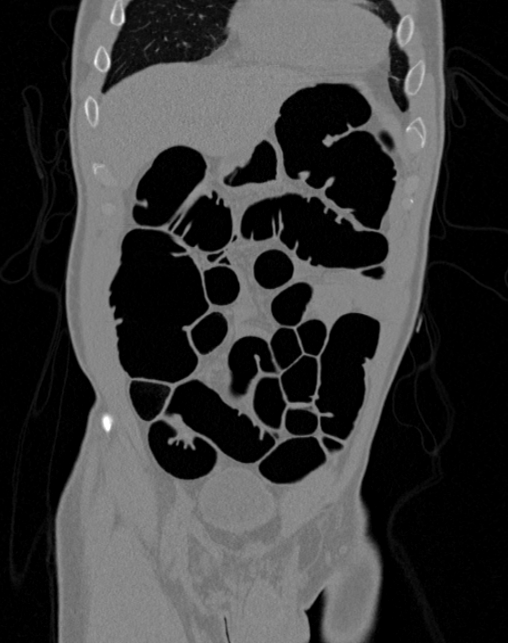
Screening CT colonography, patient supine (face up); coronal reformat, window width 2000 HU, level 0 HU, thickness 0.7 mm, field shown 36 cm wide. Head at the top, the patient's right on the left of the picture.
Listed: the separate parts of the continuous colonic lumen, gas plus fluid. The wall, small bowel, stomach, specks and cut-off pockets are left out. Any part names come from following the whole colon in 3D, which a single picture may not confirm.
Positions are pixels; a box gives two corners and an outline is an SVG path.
9 separate pieces of colon lumen.
Cecum, on the patient's right, at x1=110 y1=229 x2=207 y2=381: 5.8 cm wide, gas-filled, no fluid. Right colic (hepatic) flexure, on the patient's right, at outline M173 147L197 151L205 164L203 177L167 221L157 225L141 224L135 220L133 209L135 206L147 208L148 201L137 198L139 182L161 152Z: 3.4 cm wide, no fluid. Transverse colon near the right colic (hepatic) flexure, near the midline, at outline M213 191L216 195L214 203L218 205L221 199L222 205L229 209L231 230L230 237L223 246L208 251L200 248L197 243L193 246L186 243L184 237L191 228V220L184 226L180 235L174 231L196 201L203 196L211 199Z: 2.8 cm wide, no fluid. Transverse colon, on the patient's left, at outline M286 195L300 196L307 203L315 197L323 204L324 214L329 209L336 214L333 220L337 224L344 219L354 231L381 234L387 244L383 260L354 268L312 264L310 255L301 258L297 254V239L290 248L280 238L284 229L280 208L276 232L275 219L271 217V236L255 239L252 230L248 238L243 236L242 220L249 207Z: 3.1 cm wide, gas only. Sigmoid colon, near the midline, at x1=254 y1=378 x2=285 y2=427: 2.1 cm wide, filled with gas. Sigmoid colon, on the patient's left, at x1=259 y1=437 x2=324 y2=483: 2.7 cm wide, gas only. Transverse colon, on the patient's left, at outline M318 84H346L369 106L365 122L355 126L347 122L346 130L326 133L321 142L328 148L352 132L364 131L391 159L394 183L378 228L363 224L352 213L353 207H342L326 195L334 175L322 186L313 187L306 181L309 170L299 171L297 178L286 172L275 126L281 107L296 92Z: 4.0 cm wide, gas-filled, no fluid. Sigmoid colon near the descending colon, on the patient's left, at outline M350 313L377 321L378 334L372 356H364L360 364L364 387L361 404L349 433L341 438L322 429L321 417L332 418L334 414L320 411L316 401L322 383L321 356L330 332L341 316Z: 3.2 cm wide, filled with gas. Sigmoid colon, on the patient's left, at x1=323 y1=438 x2=340 y2=449: 0.7 cm wide, no fluid.